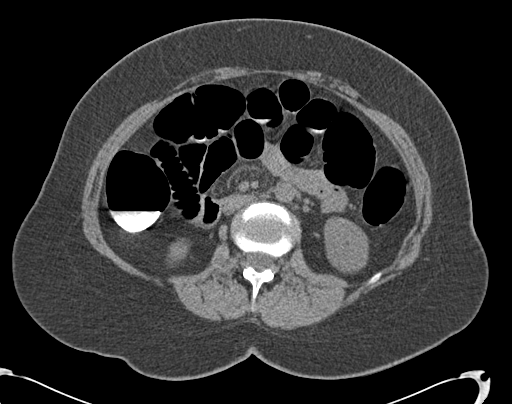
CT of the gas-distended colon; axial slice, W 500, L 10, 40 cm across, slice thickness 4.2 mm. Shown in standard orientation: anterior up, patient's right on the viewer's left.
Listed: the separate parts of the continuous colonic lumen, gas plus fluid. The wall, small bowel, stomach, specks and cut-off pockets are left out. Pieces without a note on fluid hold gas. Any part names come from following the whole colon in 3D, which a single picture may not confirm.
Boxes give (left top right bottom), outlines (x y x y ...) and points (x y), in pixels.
The fluid lies against the posterior wall of the bowel, so the patient is supine (lying on the back).
Height: about 8 cm above the iliac crests. Colon lumen: 4 pieces.
Ascending colon, on the patient's right, at (107 151 169 231): 4.6 cm wide, about 20% fluid, tagged (800 HU), up to 18 mm deep, fluid at (113 209 160 231). Transverse colon, on the patient's right, at (155 86 243 141): 3.1 cm wide. Transverse colon, on the patient's left, at (323 115 373 187): 3.6 cm wide. Descending colon, on the patient's left, at (363 169 404 223): 2.8 cm wide.
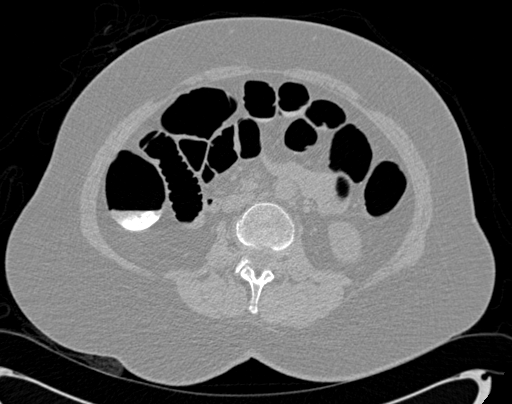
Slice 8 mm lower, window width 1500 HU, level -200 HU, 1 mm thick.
4 separate pieces of colon lumen.
Ascending colon, on the patient's right, at (106 151 164 230): 4.5 cm wide, fluid fills about 20%, tagged bright, near 790 HU, up to 17 mm deep, fluid at (112 209 159 230). Transverse colon, on the patient's right, at (161 88 235 138): 3.5 cm wide. Transverse colon, on the patient's left, at (330 124 371 182): 3.0 cm wide. Descending colon, on the patient's left, at (365 161 405 215): 2.8 cm wide.
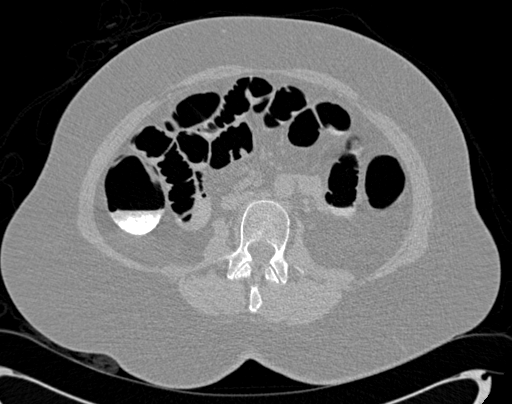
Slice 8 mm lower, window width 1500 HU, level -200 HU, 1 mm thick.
3 separate pieces of colon lumen.
Ascending colon, on the patient's right, at (105 156 163 234): 4.0 cm wide, fluid fills about 30%, tagged bright, near 980 HU, up to 21 mm deep, fluid at (110 208 161 234). Transverse colon, on the patient's right, at outline (206 93 214 93 218 96 219 100 215 109 208 117 203 117 201 121 189 126 181 126 173 117 174 113 176 115 178 114 177 106 179 103 193 95): 2.1 cm wide. Descending colon, on the patient's left, at (365 156 404 207): 3.0 cm wide.